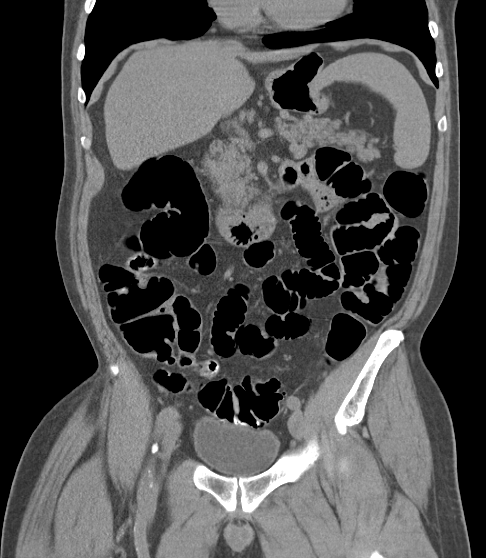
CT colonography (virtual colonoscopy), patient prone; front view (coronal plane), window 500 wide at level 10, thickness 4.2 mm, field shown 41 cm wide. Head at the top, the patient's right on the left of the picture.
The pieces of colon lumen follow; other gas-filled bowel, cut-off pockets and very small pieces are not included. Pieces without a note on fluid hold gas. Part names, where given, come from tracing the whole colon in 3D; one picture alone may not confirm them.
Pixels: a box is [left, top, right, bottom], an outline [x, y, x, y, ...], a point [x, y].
9 separate pieces of colon lumen.
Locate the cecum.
On the patient's right, outline [153, 278, 155, 278, 154, 281, 157, 284, 161, 284, 163, 279, 167, 280, 171, 285, 171, 293, 153, 308, 121, 321, 115, 320, 112, 311, 115, 313, 118, 306, 116, 302, 109, 303, 109, 295, 115, 294, 119, 298, 127, 296, 132, 289, 148, 290, 151, 288, 148, 286], 2.0 cm wide; on the patient's right, outline [160, 316, 170, 317, 170, 326, 173, 331, 171, 339, 167, 335, 162, 337, 163, 343, 169, 348, 168, 355, 162, 360, 158, 357, 159, 351, 156, 346, 146, 350, 135, 348, 125, 336, 127, 329, 122, 328, 143, 319], 2.5 cm wide.
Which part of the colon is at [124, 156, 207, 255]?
Transverse colon running into the hepatic flexure, 3.3 cm wide.
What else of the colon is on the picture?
Cecum-ascending junction, on the patient's right, outline [106, 266, 114, 269, 122, 269, 135, 280, 132, 282, 129, 281, 128, 283, 126, 282, 122, 286, 106, 289, 106, 286, 113, 282, 111, 279, 103, 280, 100, 276, 101, 269], 1.3 cm wide.
Sigmoid colon, on the patient's right, [200, 381, 223, 409], 1.5 cm wide.
Sigmoid colon, on the patient's right, outline [228, 392, 230, 394, 231, 404, 230, 419, 217, 413, 223, 404], 0.9 cm wide.
Sigmoid colon, near the midline, outline [272, 380, 278, 382, 278, 387, 275, 389, 267, 389, 266, 391, 269, 394, 278, 394, 280, 396, 280, 398, 275, 399, 277, 407, 276, 412, 272, 416, 263, 419, 250, 406, 248, 412, 255, 421, 254, 426, 251, 425, 248, 420, 241, 419, 242, 406, 240, 397, 235, 388, 239, 387, 246, 392, 247, 389, 242, 384, 243, 383, 248, 386, 253, 397, 258, 398, 262, 395, 262, 392, 258, 387], 1.9 cm wide, gas, with bright residue at its wall.
Junction of the sigmoid and descending colon, on the patient's left, [327, 314, 364, 358], 2.5 cm wide.
Descending colon, on the patient's left, [384, 172, 425, 215], 3.0 cm wide.